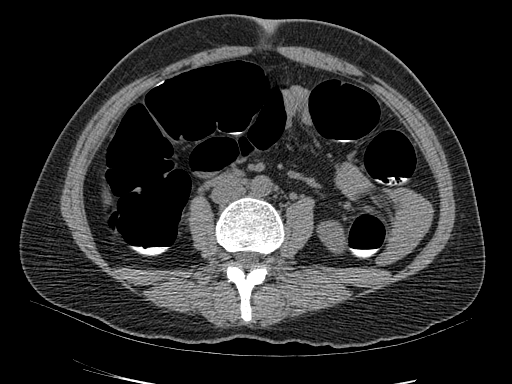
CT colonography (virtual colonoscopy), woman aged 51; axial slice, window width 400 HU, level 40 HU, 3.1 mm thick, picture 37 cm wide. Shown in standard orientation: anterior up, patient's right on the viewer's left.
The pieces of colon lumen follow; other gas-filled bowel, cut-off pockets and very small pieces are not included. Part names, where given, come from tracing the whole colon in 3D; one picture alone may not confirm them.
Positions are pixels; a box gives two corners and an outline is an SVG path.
Position: supine (face up), as the fluid layers on the posterior side.
The slice lies about 4 cm above the iliac crests. The open lumen of the colon shows in 5 places.
Hepatic flexure running into the ascending colon, on the patient's right, at outline M139 105L172 150L169 156L161 157L172 165L159 176L164 180L173 171L181 170L190 184L173 225L174 238L167 249L156 254L133 249L119 229L122 211L118 202L130 194L141 196L145 187L137 184L116 194L107 178L108 171L113 169L108 163L110 146L129 110Z: 3.8 cm wide, 5% of it is fluid, tagged (310 HU), up to 8 mm deep, fluid at x1=131 y1=244 x2=169 y2=254. Transverse colon, on the patient's right, at x1=146 y1=62 x2=267 y2=139: 4.3 cm wide, gas-filled, no fluid. Transverse colon, on the patient's left, at x1=310 y1=81 x2=378 y2=142: 3.8 cm wide, gas-filled, no fluid. Descending colon, on the patient's left, at x1=350 y1=216 x2=383 y2=256: 2.3 cm wide, fluid fills about 15%, tagged (340 HU), up to 8 mm deep, fluid at x1=351 y1=246 x2=377 y2=256. Transverse colon, on the patient's left, at x1=365 y1=131 x2=414 y2=180: 3.1 cm wide, a little fluid, up to 4 mm deep, fluid at x1=396 y1=176 x2=407 y2=180.